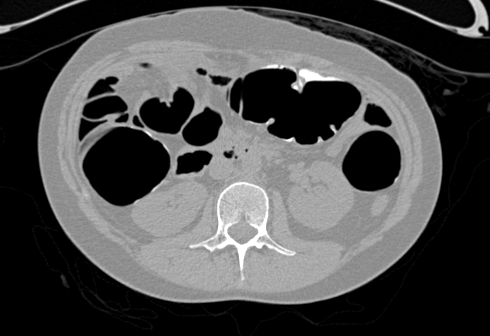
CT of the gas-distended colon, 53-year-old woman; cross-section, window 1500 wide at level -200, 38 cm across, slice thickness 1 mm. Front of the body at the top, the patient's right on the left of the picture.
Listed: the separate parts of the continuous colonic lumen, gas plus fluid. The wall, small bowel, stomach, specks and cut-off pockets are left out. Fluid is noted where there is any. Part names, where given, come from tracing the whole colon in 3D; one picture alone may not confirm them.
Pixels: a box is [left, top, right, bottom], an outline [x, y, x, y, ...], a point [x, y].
Patient prone: fluid settles along the front wall.
Level: about 9 cm above the iliac crests. Colon lumen: 3 pieces.
Ascending colon near the right colic (hepatic) flexure, on the patient's right, at [83, 127, 169, 205]: 5.6 cm wide, gas-filled; some tagged residue lies along the wall. Transverse colon, on the patient's left, at [230, 65, 360, 143]: 4.7 cm wide, fluid fills about 10%, contrast-tagged, about 670 HU, fluid at [273, 65, 290, 70] and [292, 69, 342, 91]. Descending colon, on the patient's left, at [343, 131, 399, 190]: 4.2 cm wide.